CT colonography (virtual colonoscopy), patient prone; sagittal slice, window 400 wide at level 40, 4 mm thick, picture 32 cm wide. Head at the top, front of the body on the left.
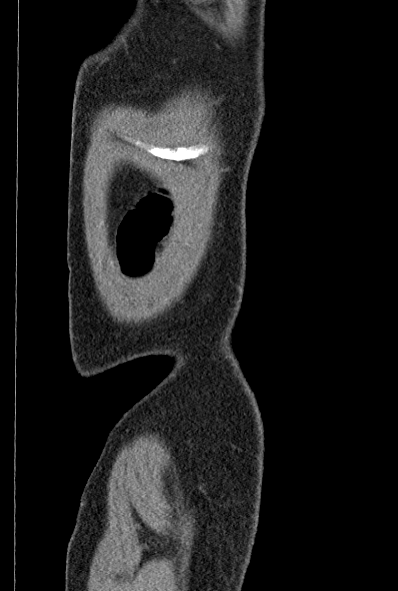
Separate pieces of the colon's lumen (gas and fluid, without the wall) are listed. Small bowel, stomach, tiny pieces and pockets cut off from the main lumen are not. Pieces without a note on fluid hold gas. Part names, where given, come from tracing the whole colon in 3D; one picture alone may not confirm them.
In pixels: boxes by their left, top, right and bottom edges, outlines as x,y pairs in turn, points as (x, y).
The plane lies 18 cm left of the midline. The open lumen of the colon shows in one place.
1. Descending colon: outline (152,196,164,199,167,204,165,231,153,242,151,256,146,265,136,271,127,270,119,257,120,227,131,212,143,211,140,205); 2.9 cm wide.